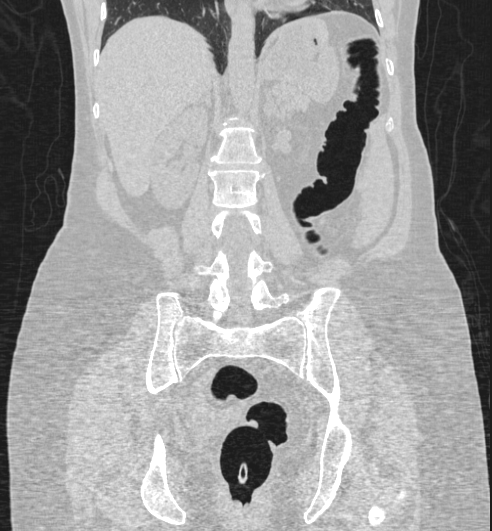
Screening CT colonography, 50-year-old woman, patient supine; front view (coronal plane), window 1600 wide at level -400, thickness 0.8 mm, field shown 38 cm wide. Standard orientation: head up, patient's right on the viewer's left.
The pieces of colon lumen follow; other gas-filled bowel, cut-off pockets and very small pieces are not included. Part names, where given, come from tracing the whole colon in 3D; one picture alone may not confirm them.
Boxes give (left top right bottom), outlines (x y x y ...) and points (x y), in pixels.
Colon lumen: 3 pieces.
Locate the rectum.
Near the midline, outline (262 402 276 404 285 413 286 439 278 444 266 440 271 452 268 473 252 490 249 501 243 503 232 497 230 484 222 473 223 443 235 429 259 427 254 418 248 421 246 416 251 407), 3.9 cm wide, gas only.
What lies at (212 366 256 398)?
Rectosigmoid region, 2.1 cm wide, gas only.
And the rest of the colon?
Descending colon near the left colic (splenic) flexure, on the patient's left, outline (368 39 376 51 372 58 376 60 377 103 373 106 377 115 362 130 364 144 351 190 334 207 300 218 310 225 302 225 294 207 297 197 304 188 313 188 316 180 328 183 317 166 319 153 327 144 326 131 337 119 337 113 347 111 346 101 357 101 356 91 361 89 360 64 352 66 349 48 353 42), 2.9 cm wide, no fluid.